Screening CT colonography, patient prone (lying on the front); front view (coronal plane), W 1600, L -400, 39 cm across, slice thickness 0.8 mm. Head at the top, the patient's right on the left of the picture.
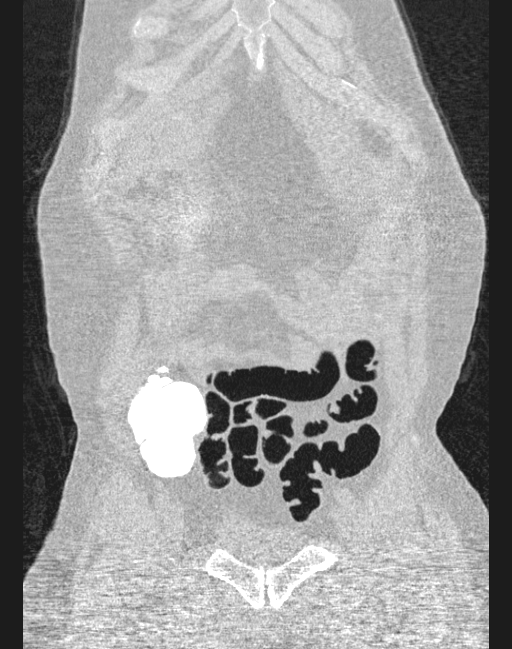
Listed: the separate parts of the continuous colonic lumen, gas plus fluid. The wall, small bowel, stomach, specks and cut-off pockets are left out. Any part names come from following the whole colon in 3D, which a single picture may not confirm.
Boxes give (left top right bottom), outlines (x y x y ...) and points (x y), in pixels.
Colon lumen: 2 pieces.
Colonic loop, on the patient's right, at outline (151 375 172 380 173 389 168 397 172 405 180 406 187 398 194 398 205 411 203 426 192 436 194 457 187 471 151 470 127 418 131 401): 4.3 cm wide, fluid-filled, almost no gas, contrast-tagged, about 1180 HU. Colonic loop, on the patient's left, at outline (364 425 374 429 379 437 369 464 352 475 339 477 334 468 329 469 330 474 314 458 311 463 314 471 306 475 319 480 321 487 310 489 317 494 318 505 297 521 290 508 302 501 298 497 286 500 283 496 283 487 291 485 288 478 280 476 287 461 294 458 295 452 305 444 312 444 320 451 324 443 332 441 337 450 343 452 347 437 357 434): 2.3 cm wide, no fluid.